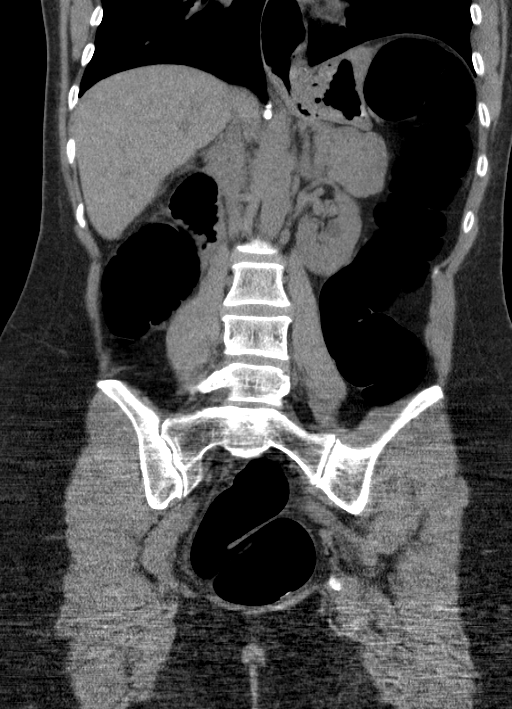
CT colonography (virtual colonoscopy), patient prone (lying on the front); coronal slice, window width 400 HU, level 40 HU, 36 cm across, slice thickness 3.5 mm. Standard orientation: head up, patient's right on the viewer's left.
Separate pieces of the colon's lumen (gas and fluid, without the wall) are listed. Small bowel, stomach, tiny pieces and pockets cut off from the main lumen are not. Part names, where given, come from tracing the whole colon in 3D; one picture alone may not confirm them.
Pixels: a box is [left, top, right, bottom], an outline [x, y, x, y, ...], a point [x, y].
Colon lumen: 8 pieces.
Loop of colon, on the patient's right, at [104, 225, 196, 336]: 5.1 cm wide, no fluid. Loop of colon, near the midline, at outline [257, 461, 266, 462, 253, 464, 259, 467, 273, 465, 280, 473, 275, 477, 285, 481, 287, 493, 282, 507, 225, 543, 224, 557, 217, 566, 208, 574, 199, 573, 192, 559, 193, 547, 206, 514, 218, 497, 234, 487, 240, 473]: 3.5 cm wide, gas only. Rectum, near the midline, at outline [280, 519, 296, 523, 308, 537, 313, 551, 310, 574, 294, 589, 287, 589, 273, 600, 252, 603, 225, 598, 217, 590, 218, 579, 247, 556, 262, 529]: 4.4 cm wide, gas-filled, no fluid. Loop of colon, on the patient's left, at outline [380, 240, 385, 241, 393, 266, 393, 293, 379, 309, 367, 305, 368, 313, 355, 322, 360, 324, 374, 314, 385, 316, 416, 340, 423, 365, 413, 385, 390, 400, 375, 402, 365, 391, 375, 387, 376, 382, 353, 383, 330, 352, 323, 328, 321, 296, 328, 281]: 4.3 cm wide, gas only. Loop of colon, on the patient's left, at outline [399, 40, 428, 42, 450, 56, 419, 93, 417, 106, 409, 114, 390, 118, 375, 111, 366, 97, 365, 88, 376, 57, 388, 44]: 4.0 cm wide, no fluid. Loop of colon, on the patient's left, at [378, 208, 391, 221]: 0.8 cm wide, gas only. Loop of colon, on the patient's left, at outline [426, 125, 459, 127, 465, 135, 468, 156, 461, 173, 446, 175, 456, 181, 445, 197, 437, 204, 422, 207, 424, 212, 440, 217, 441, 230, 433, 237, 438, 240, 434, 253, 414, 258, 424, 264, 421, 276, 414, 281, 405, 271, 399, 244, 400, 215, 393, 205, 397, 193, 393, 188, 399, 168, 426, 158, 425, 139, 414, 133]: 3.1 cm wide, filled with gas. Loop of colon, on the patient's left, at [423, 59, 472, 123]: 3.1 cm wide, gas only.